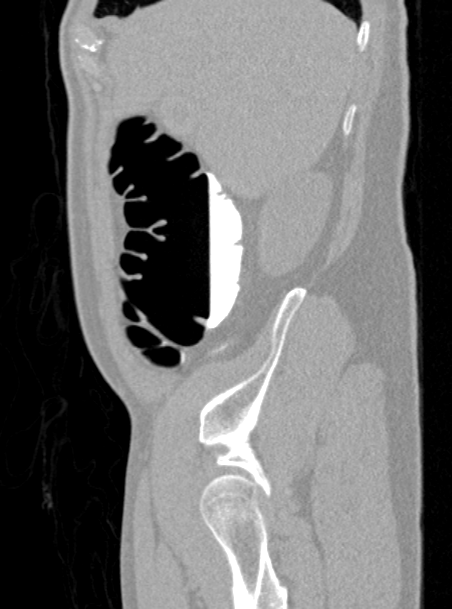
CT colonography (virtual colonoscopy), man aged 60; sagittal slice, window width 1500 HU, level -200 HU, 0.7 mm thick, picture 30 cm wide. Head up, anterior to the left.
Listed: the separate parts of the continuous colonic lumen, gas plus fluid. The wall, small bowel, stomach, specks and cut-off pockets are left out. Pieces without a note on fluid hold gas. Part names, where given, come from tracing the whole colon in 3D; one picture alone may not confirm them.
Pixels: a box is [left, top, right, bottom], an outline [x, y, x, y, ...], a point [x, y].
The fluid lies against the posterior wall of the bowel, so the patient is supine.
The plane lies 10 cm right of the midline. 2 separate pieces of colon lumen.
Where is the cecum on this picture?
Outline [132, 325, 143, 328, 153, 336, 157, 337, 159, 342, 154, 346, 155, 348, 169, 346, 170, 348, 176, 349, 179, 355, 182, 354, 183, 359, 179, 359, 174, 365, 161, 365, 160, 363, 154, 362, 150, 357, 143, 353, 146, 350, 146, 347, 138, 347, 133, 344, 129, 338, 127, 328], 1.2 cm wide, a trace of fluid.
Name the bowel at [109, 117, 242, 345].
Ascending colon near the cecum, 6.1 cm wide, 20% of it is fluid, contrast-tagged, about 830 HU, up to 26 mm deep, fluid at [204, 173, 242, 329].